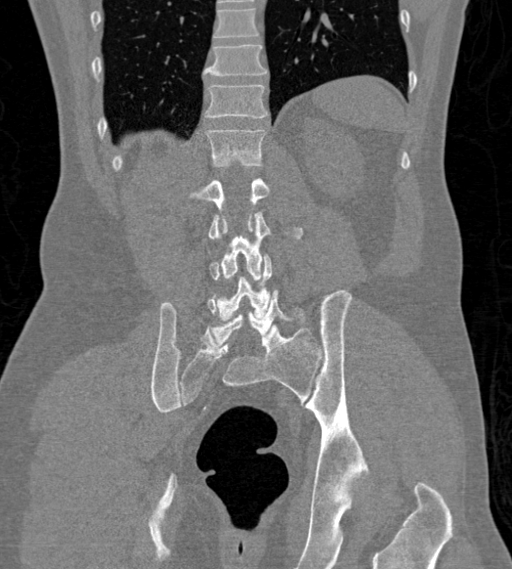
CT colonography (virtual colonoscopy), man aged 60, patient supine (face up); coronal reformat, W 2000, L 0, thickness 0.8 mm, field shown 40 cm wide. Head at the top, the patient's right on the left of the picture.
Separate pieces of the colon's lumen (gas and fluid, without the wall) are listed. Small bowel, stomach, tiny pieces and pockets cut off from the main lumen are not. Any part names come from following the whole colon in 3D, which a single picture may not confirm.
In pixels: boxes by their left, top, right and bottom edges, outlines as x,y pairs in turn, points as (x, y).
The open lumen of the colon shows in one place.
1. Colon, near the midline: (l=197, t=406, r=287, b=528); 4.8 cm wide; gas-filled, no fluid.